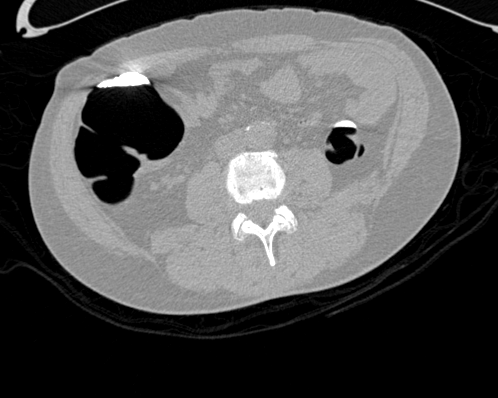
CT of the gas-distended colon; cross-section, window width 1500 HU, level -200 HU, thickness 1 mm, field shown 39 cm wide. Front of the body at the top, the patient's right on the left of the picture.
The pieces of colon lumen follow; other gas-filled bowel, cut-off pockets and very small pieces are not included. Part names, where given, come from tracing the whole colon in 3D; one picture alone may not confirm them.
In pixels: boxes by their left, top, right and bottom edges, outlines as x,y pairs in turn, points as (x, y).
Patient prone (face down): fluid settles along the front wall.
The slice lies at the iliac crests. Colon lumen: 2 pieces.
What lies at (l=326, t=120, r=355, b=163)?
Descending colon near the sigmoid colon, 1.5 cm wide, about 15% fluid, tagged (890 HU), up to 7 mm deep, fluid at (l=334, t=120, r=355, b=128).
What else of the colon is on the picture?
Cecum near the ascending colon, on the patient's right, outline (136,71,139,77,146,77,148,85,176,113,183,132,175,147,160,158,151,159,145,152,122,144,125,153,139,164,131,174,128,194,107,202,97,195,93,184,108,177,85,176,75,157,80,128,95,132,84,123,82,111,93,87,118,76,134,77), 5.3 cm wide, 5% of it is fluid, tagged bright, near 2650 HU, fluid at (l=98, t=71, r=148, b=90).